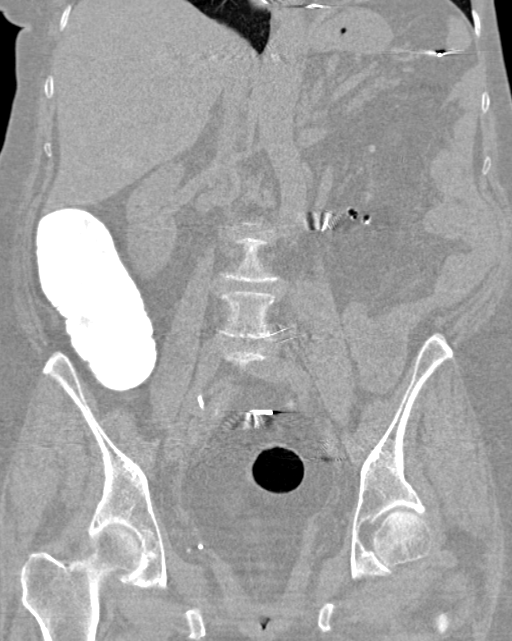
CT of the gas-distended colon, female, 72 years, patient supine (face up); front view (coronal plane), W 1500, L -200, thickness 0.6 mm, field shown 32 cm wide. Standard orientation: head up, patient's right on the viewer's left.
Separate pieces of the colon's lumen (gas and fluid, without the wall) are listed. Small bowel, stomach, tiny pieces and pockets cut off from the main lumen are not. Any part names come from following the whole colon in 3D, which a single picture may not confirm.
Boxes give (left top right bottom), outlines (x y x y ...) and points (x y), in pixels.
The open lumen of the colon shows in 2 places.
1. Loop of colon, on the patient's right: outline (63 209 88 212 109 235 151 328 155 355 147 373 128 375 117 382 104 382 101 376 95 376 89 363 73 347 67 317 47 297 38 260 39 249 44 245 37 238 38 228 44 216); 5.0 cm wide; fluid-filled, almost no gas, tagged (880 HU).
2. Loop of colon, near the midline: (253 448 302 492); 2.6 cm wide; filled with gas.